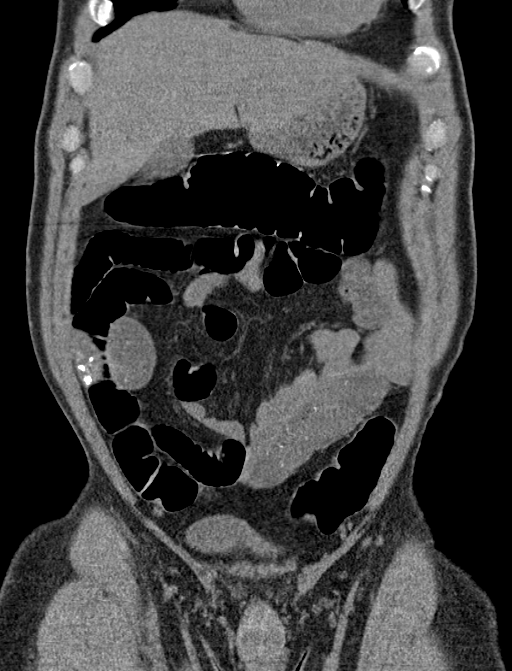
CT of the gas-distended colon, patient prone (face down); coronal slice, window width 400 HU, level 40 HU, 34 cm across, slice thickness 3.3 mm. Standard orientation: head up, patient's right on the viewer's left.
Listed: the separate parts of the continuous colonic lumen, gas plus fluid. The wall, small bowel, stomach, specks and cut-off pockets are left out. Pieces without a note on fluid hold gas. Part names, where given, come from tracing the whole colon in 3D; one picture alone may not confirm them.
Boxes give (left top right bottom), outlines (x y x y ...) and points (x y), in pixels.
4 separate pieces of colon lumen.
1. Transverse colon, across the midline: outline (230 154 259 157 275 169 290 166 312 181 307 198 318 187 325 189 329 206 335 204 331 184 340 179 366 193 358 170 374 163 381 193 369 244 348 252 342 235 335 252 303 240 300 228 296 235 280 235 276 227 265 233 256 224 237 222 134 223 107 209 121 189 178 179 189 190 201 158); 4.4 cm wide.
2. Cecum, on the patient's right: outline (125 319 129 319 131 322 146 326 150 330 150 333 146 336 141 336 137 340 121 344 117 340 111 338 108 331 113 328 114 324 123 322); 1.4 cm wide; filled with fluid, untagged (30 HU).
3. Sigmoid colon, on the patient's left: outline (360 373 389 377 392 382 388 394 369 403 338 435 310 445 309 457 292 474 277 483 253 484 250 478 260 455 272 444 271 438 283 432 301 411 304 395 319 384); 3.4 cm wide; filled with fluid, not tagged, about 30 HU.
4. Sigmoid colon, on the patient's left: outline (377 418 387 420 393 431 373 486 361 506 342 516 334 528 323 529 317 513 310 507 295 510 298 496 308 483 319 483 325 471 341 471 339 457 343 449); 2.9 cm wide.